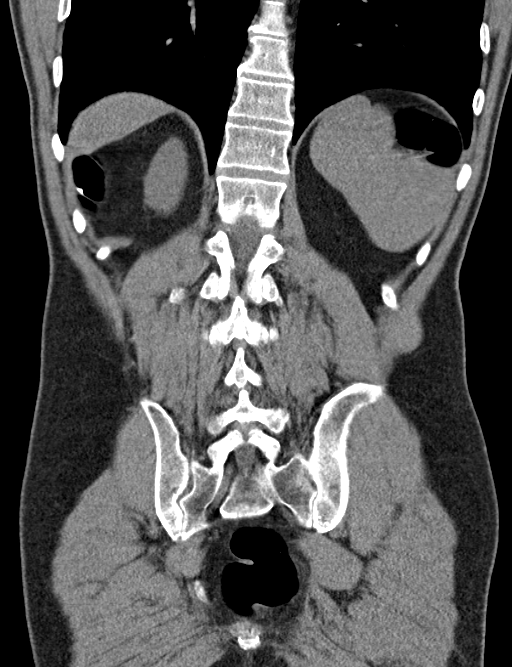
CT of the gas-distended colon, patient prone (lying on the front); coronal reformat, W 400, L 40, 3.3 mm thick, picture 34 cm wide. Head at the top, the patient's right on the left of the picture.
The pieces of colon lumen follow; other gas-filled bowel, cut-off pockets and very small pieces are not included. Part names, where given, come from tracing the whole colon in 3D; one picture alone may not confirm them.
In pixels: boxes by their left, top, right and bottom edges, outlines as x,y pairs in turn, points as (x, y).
3 separate pieces of colon lumen.
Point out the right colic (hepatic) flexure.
On the patient's right, (l=75, t=158, r=99, b=198), 1.4 cm wide, gas-filled, no fluid.
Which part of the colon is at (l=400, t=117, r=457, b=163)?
Descending colon, 1.9 cm wide, gas-filled, no fluid.
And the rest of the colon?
Rectum, near the midline, (l=227, t=531, r=295, b=606), 3.0 cm wide, no fluid.